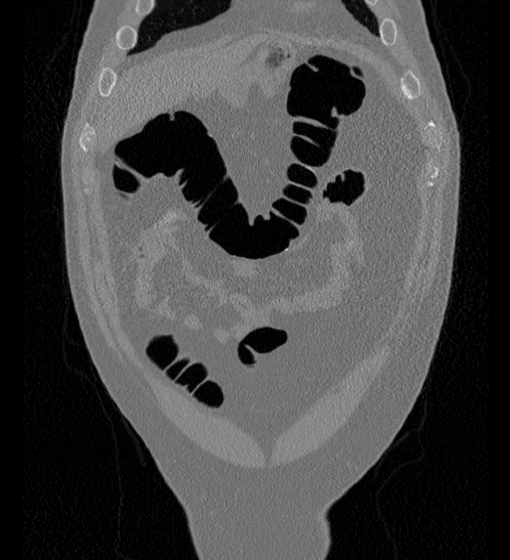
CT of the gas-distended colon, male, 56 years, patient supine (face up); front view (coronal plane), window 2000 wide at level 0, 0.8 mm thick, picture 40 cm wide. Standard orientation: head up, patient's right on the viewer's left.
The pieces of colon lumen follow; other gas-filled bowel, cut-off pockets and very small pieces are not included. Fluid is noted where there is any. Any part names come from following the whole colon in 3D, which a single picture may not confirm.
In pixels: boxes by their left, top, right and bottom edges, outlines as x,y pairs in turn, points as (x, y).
The open lumen of the colon shows in 12 places.
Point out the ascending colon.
On the patient's right, outline (115,166,121,170,130,173,135,178,138,184,135,189,132,191,127,191,120,189,116,186,113,174), 1.4 cm wide; on the patient's right, (l=147, t=337, r=176, b=369), 2.0 cm wide; on the patient's right, (l=167, t=360, r=187, b=378), 0.7 cm wide; ascending colon near the cecum, on the patient's right, outline (196,363,202,365,205,376,190,391,188,388,188,383,182,384,176,381,191,365), 1.4 cm wide.
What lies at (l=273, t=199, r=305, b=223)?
Transverse colon, 1.2 cm wide.
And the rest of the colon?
Transverse colon running into the hepatic flexure, on the patient's right, outline (181,111,194,116,214,141,225,169,222,179,231,181,237,195,233,204,241,205,248,224,252,226,259,215,268,221,271,212,294,226,298,234,288,240,285,248,256,258,229,253,210,238,216,224,206,229,208,224,198,218,211,193,200,204,200,198,194,202,186,199,183,188,188,179,180,183,183,167,171,175,158,171,146,176,115,153,120,141,140,133,159,115,166,114,173,121,174,114), 4.1 cm wide.
Upper cecum or lowest ascending colon, on the patient's right, (l=195, t=381, r=222, b=405), 1.6 cm wide.
Sigmoid colon, near the midline, outline (262,328,283,331,286,336,285,341,271,350,263,352,257,351,249,344,244,343,243,345,252,355,253,362,247,363,242,361,238,350,240,342,253,331), 1.8 cm wide.
Transverse colon, on the patient's left, outline (291,184,296,187,307,190,310,193,311,197,309,196,305,203,288,197,284,194,284,190,287,186), 1.1 cm wide.
Transverse colon near the splenic flexure, on the patient's left, (l=287, t=55, r=364, b=128), 3.5 cm wide.
Transverse colon, on the patient's left, outline (293,164,301,166,310,171,315,177,316,182,314,185,313,184,312,186,309,186,290,179,288,176,288,169), 1.3 cm wide.
Transverse colon, on the patient's left, (l=291, t=122, r=335, b=165), 1.6 cm wide.